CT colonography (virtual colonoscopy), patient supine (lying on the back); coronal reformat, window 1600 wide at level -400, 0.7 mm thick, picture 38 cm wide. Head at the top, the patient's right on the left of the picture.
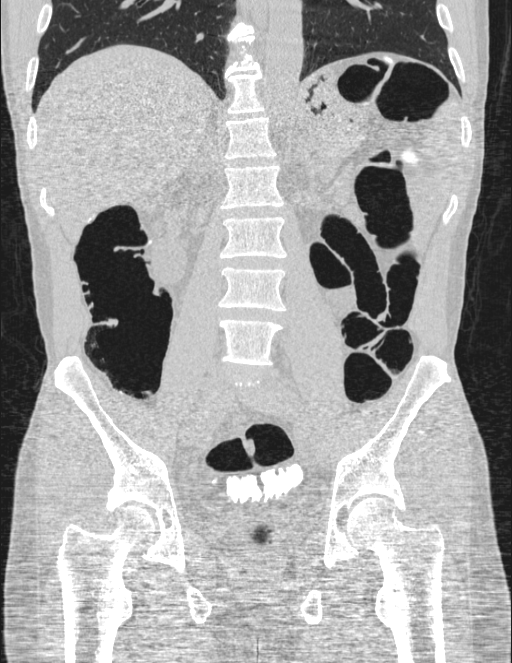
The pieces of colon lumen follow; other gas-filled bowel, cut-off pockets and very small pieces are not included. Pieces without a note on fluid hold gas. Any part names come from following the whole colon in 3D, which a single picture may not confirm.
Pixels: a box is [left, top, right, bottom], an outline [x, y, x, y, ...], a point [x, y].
Colon lumen: 9 pieces.
| Part | Side | Place | Width | Content |
| --- | --- | --- | --- | --- |
| ascending colon near the cecum | on the patient's right | outline [120, 205, 135, 212, 146, 241, 142, 245, 115, 245, 112, 250, 143, 250, 134, 252, 132, 257, 144, 262, 153, 282, 151, 293, 160, 297, 163, 289, 170, 298, 171, 319, 159, 385, 154, 392, 141, 390, 143, 398, 114, 387, 108, 370, 99, 368, 90, 358, 91, 353, 86, 352, 91, 328, 115, 328, 119, 320, 106, 317, 93, 321, 90, 310, 94, 303, 86, 300, 91, 292, 89, 288, 83, 291, 83, 285, 89, 283, 81, 279, 74, 259, 84, 228, 100, 213] | 4.4 cm | gas |
| rectosigmoid region | near the midline | [206, 438, 251, 470] | 2.2 cm | gas |
| sigmoid colon | near the midline | [225, 466, 304, 501] | 2.2 cm | filled with fluid, contrast-tagged, about 800 HU |
| rectosigmoid region | near the midline | [246, 424, 293, 464] | 2.5 cm | gas |
| transverse colon near the splenic flexure | on the patient's left | outline [370, 59, 382, 62, 387, 67, 386, 70, 382, 78, 374, 85, 368, 95, 359, 101, 350, 101, 339, 90, 339, 78, 352, 66, 365, 66, 378, 72, 380, 67, 369, 63, 368, 60] | 2.4 cm | gas |
| junction of the sigmoid and descending colon | on the patient's left | [344, 353, 390, 402] | 2.9 cm | gas |
| descending colon | on the patient's left | [355, 166, 411, 247] | 3.5 cm | gas |
| descending colon | on the patient's left | [370, 151, 389, 161] | 0.7 cm | gas |
| splenic flexure running into the transverse colon | on the patient's left | [377, 62, 447, 120] | 3.8 cm | gas |